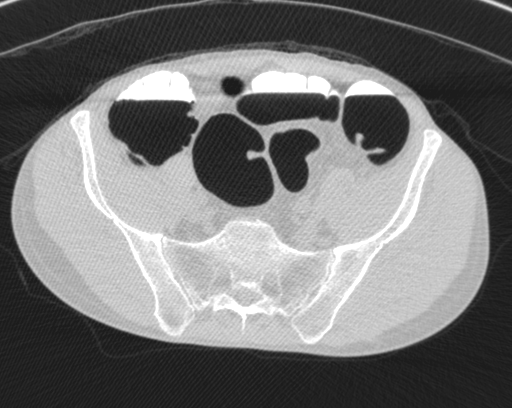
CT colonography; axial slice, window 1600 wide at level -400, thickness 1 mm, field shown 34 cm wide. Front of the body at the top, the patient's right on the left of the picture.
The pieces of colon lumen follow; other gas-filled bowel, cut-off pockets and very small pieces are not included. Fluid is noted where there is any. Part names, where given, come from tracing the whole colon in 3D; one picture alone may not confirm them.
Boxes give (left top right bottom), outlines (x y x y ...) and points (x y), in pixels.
Patient prone (lying on the front): fluid settles along the front wall.
The slice lies about 7 cm below the iliac crests. 5 separate pieces of colon lumen.
Cecum, on the patient's right, at (109 71 197 164): 4.8 cm wide, about 30% fluid, tagged (720 HU), up to 23 mm deep, fluid at (115 71 193 104). Sigmoid colon, near the midline, at (193 114 272 205): 3.5 cm wide. Sigmoid colon, near the midline, at (238 71 338 123): 3.3 cm wide, 45% of it is fluid, tagged bright, near 810 HU, up to 20 mm deep, fluid at (246 71 338 100). Sigmoid colon, on the patient's left, at (270 130 318 190): 2.3 cm wide. Sigmoid colon, on the patient's left, at (343 80 408 162): 3.4 cm wide, about 15% fluid, contrast-tagged, about 750 HU, up to 13 mm deep, fluid at (345 80 393 98).